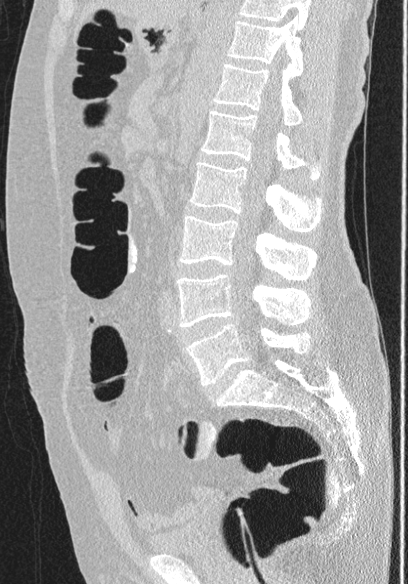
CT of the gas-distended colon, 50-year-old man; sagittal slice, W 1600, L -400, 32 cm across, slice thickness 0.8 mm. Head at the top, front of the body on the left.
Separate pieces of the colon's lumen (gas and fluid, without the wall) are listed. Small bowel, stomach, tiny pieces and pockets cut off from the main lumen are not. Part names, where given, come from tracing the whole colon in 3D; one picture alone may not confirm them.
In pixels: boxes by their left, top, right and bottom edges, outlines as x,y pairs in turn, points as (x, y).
Position: supine (face up), as the fluid layers on the posterior side.
The plane lies in the midline. Colon lumen: 8 pieces.
1. Loop of colon: (l=71, t=155, r=137, b=298); 3.5 cm wide; fluid fills about 5%, contrast-tagged, about 360 HU, up to 9 mm deep, fluid at (l=127, t=209, r=130, b=227) and (l=126, t=238, r=137, b=274).
2. Loop of colon: outline (101,10,113,16,119,30,125,29,131,35,130,41,119,35,117,39,124,46,121,51,112,51,124,57,125,66,120,72,109,75,116,85,107,95,79,97,73,91,73,83,76,78,83,76,78,69,85,64,77,58,78,50,93,49,78,44,80,32,87,24,102,26,95,19,96,13); 2.4 cm wide; filled with gas.
3. Loop of colon: (l=85, t=102, r=106, b=125); 1.4 cm wide; gas only.
4. Loop of colon: (l=91, t=326, r=127, b=382); 2.7 cm wide; no fluid.
5. Loop of colon: outline (119,379,123,379,123,386,117,397,105,401,102,401,96,397,94,391,96,388,107,386,107,383); 1.2 cm wide; gas-filled, no fluid.
6. Loop of colon: outline (200,421,211,422,217,427,217,430,214,439,211,442,211,445,195,447,192,457,190,457,185,451,188,443,187,439,189,436,188,425,189,422,194,422,195,424,197,424); 2.0 cm wide; about 65% fluid, near 190 HU, up to 19 mm deep, fluid at (l=194, t=421, r=217, b=447).
7. Loop of colon: outline (249,419,276,427,303,430,307,437,311,436,319,451,316,455,279,465,268,461,259,471,247,467,239,452,221,456,217,452,217,443,225,425,232,421,243,423); 3.2 cm wide; gas-filled, no fluid.
8. Loop of colon: outline (320,460,323,466,346,466,348,475,340,476,344,478,335,489,342,494,338,504,323,503,318,518,304,515,302,521,308,531,274,543,263,556,258,554,243,508,237,505,233,509,239,520,245,558,241,563,229,548,223,527,231,503,240,498,250,499,251,493,259,489,288,494,290,488,281,484,284,472); 3.9 cm wide; about 10% fluid, tagged bright, near 200 HU, up to 20 mm deep, fluid at (l=323, t=465, r=348, b=504).